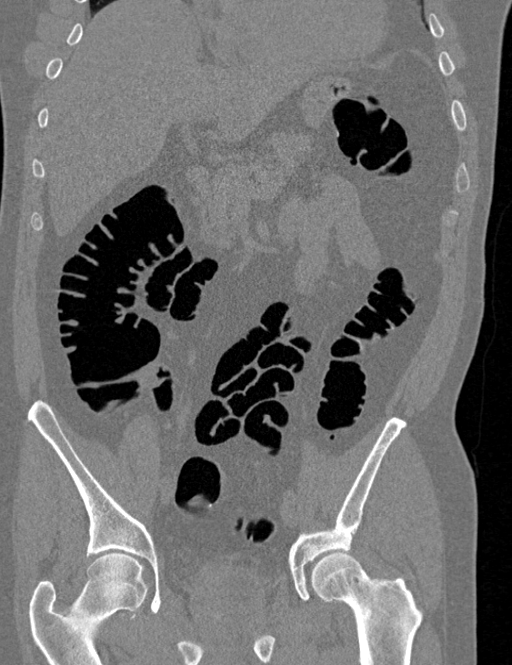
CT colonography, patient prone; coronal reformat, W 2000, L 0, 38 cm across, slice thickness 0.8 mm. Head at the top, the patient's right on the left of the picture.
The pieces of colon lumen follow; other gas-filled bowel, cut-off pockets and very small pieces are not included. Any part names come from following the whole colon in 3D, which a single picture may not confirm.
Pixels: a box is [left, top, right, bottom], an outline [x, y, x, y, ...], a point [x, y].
Colon lumen: 9 pieces.
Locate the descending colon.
Descending colon near the sigmoid colon, on the patient's left, [318, 361, 365, 429], 2.9 cm wide, gas only; on the patient's left, [331, 336, 358, 357], 1.3 cm wide, gas only; on the patient's left, outline [389, 268, 396, 269, 399, 273, 401, 291, 413, 306, 411, 312, 408, 313, 400, 305, 399, 311, 405, 318, 397, 326, 388, 317, 385, 318, 389, 327, 384, 329, 386, 333, 384, 334, 373, 331, 369, 337, 361, 337, 345, 332, 345, 327, 350, 321, 365, 326, 355, 316, 362, 307, 366, 306, 370, 311, 377, 312, 369, 303, 368, 297, 372, 292, 377, 295, 383, 294, 374, 285, 381, 282, 378, 279, 380, 273], 1.8 cm wide, no fluid.
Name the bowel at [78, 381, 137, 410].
Cecum, 1.4 cm wide, gas only.
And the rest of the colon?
Stretch from the hepatic flexure to the cecum, on the patient's right, outline [152, 185, 163, 189, 182, 239, 176, 242, 169, 232, 166, 239, 174, 249, 165, 256, 147, 243, 158, 259, 147, 265, 139, 258, 142, 269, 127, 268, 137, 277, 128, 282, 135, 287, 121, 285, 115, 292, 132, 295, 133, 302, 114, 301, 119, 315, 113, 321, 120, 325, 134, 314, 133, 328, 141, 319, 150, 322, 159, 334, 157, 352, 118, 378, 77, 384, 68, 357, 77, 346, 64, 346, 61, 339, 73, 332, 60, 328, 75, 328, 79, 321, 60, 320, 58, 303, 61, 293, 87, 296, 60, 284, 63, 276, 89, 278, 64, 266, 75, 255, 98, 266, 79, 250, 83, 244, 98, 249, 86, 235, 97, 225, 113, 240, 104, 216, 117, 219, 115, 207], 4.3 cm wide, filled with gas.
Sigmoid colon, on the patient's right, [176, 458, 219, 504], 2.6 cm wide, gas only.
Sigmoid colon, near the midline, [248, 520, 271, 540], 1.2 cm wide, gas only.
Left colic (splenic) flexure running into the transverse colon, on the patient's left, outline [346, 99, 362, 104, 366, 114, 381, 110, 385, 118, 380, 124, 380, 133, 388, 126, 390, 119, 398, 123, 406, 138, 405, 147, 384, 164, 372, 169, 360, 161, 360, 157, 368, 152, 362, 147, 355, 154, 356, 162, 352, 164, 352, 157, 340, 148, 340, 133, 333, 111, 341, 100], 2.7 cm wide, no fluid.
Transverse colon near the left colic (splenic) flexure, on the patient's left, outline [405, 152, 407, 152, 410, 157, 408, 168, 405, 171, 399, 173, 397, 173, 396, 171, 389, 171, 388, 168, 392, 166], 1.0 cm wide, no fluid.